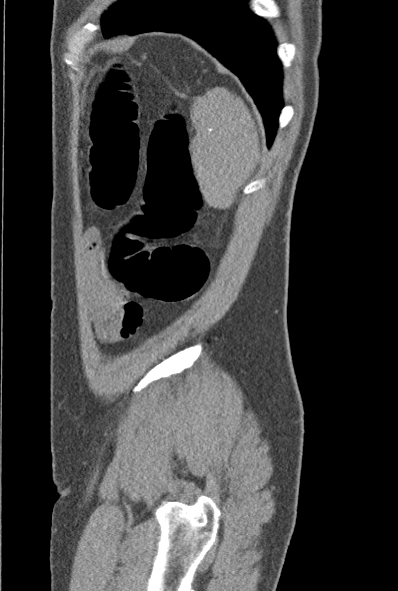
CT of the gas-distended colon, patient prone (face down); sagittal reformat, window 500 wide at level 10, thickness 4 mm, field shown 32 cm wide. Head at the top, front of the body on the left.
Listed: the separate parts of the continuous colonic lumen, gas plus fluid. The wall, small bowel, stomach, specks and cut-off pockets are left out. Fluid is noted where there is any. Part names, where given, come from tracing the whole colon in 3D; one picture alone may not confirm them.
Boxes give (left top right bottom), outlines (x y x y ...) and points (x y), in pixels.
The plane lies 14 cm left of the midline. 3 separate pieces of colon lumen.
Transverse colon near the splenic flexure at (91 82 137 213): 3.6 cm wide, a trace of fluid. Descending colon at (112 239 207 299): 3.8 cm wide. Descending colon at (134 119 200 236): 4.0 cm wide.